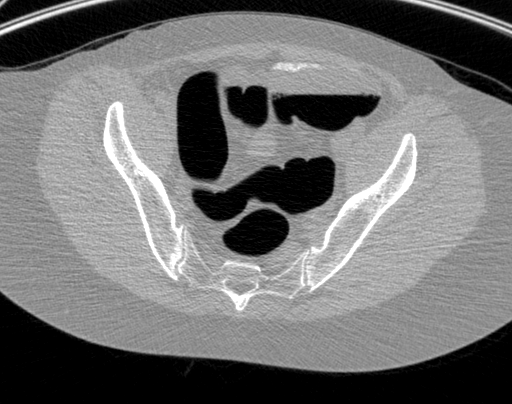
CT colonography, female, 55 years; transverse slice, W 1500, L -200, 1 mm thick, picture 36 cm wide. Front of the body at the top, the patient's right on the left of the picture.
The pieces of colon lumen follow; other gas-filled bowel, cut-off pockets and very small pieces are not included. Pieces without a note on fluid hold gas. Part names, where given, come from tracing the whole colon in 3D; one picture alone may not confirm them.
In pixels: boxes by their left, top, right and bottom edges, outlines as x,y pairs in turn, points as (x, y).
Patient prone: fluid settles along the anterior wall.
Level: about 8 cm below the top of the iliac crests. Colon lumen: 5 pieces.
1. Colon, on the patient's right: (l=178, t=72, r=227, b=178); 3.3 cm wide.
2. Colon, across the midline: outline (322,157,333,163,332,190,322,203,304,211,291,213,276,202,263,201,253,195,232,217,213,219,193,196,195,191,225,193,256,173,269,170,264,168,283,170,286,163,296,158,308,162); 3.4 cm wide.
3. Colon, near the midline: (l=224, t=210, r=287, b=254); 2.8 cm wide.
4. Colon, near the midline: (l=226, t=66, r=266, b=124); 2.5 cm wide; 30% of it is fluid, not tagged, about 0 HU, up to 16 mm deep, fluid at (l=226, t=66, r=256, b=88).
5. Colon, on the patient's left: (l=267, t=63, r=379, b=129); 4.3 cm wide; 55% of it is fluid, untagged (30 HU), up to 25 mm deep, fluid at (l=267, t=63, r=379, b=98).